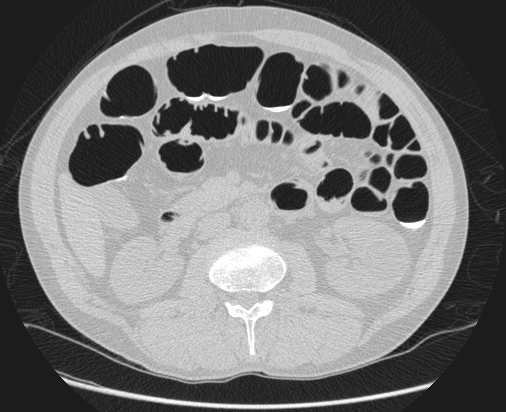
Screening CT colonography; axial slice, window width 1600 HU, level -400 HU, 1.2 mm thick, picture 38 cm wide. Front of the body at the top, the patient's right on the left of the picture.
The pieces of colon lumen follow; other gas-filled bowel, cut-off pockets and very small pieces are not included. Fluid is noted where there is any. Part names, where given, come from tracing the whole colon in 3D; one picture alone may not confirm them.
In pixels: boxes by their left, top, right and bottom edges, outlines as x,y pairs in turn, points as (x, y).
Position: supine (face up), as the fluid layers on the posterior side.
Height: about 7 cm above the top of the iliac crests. Colon lumen: 5 pieces.
1. Hepatic flexure, on the patient's right: (l=69, t=125, r=142, b=185); 3.4 cm wide.
2. Transverse colon, on the patient's right: (l=101, t=66, r=156, b=116); 3.3 cm wide.
3. Transverse colon, on the patient's right: (l=167, t=45, r=262, b=100); 3.8 cm wide; fluid fills about 5%, tagged bright, near 750 HU, up to 7 mm deep, fluid at (l=188, t=92, r=218, b=100).
4. Transverse colon, near the midline: (l=257, t=53, r=302, b=111); 2.9 cm wide; about 5% fluid, tagged (1090 HU), up to 5 mm deep, fluid at (l=266, t=105, r=289, b=111).
5. Descending colon, on the patient's left: (l=393, t=182, r=427, b=228); 2.5 cm wide; 10% of it is fluid, tagged (1060 HU), up to 8 mm deep, fluid at (l=401, t=218, r=424, b=228).
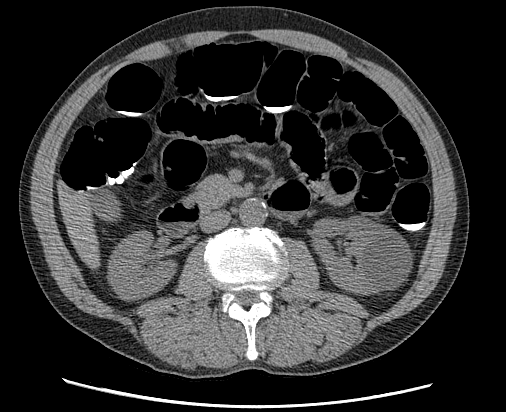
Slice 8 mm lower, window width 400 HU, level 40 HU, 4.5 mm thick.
The open lumen of the colon shows in 6 places.
1. Hepatic flexure running into the ascending colon, on the patient's right: (l=61, t=120, r=148, b=188); 2.9 cm wide; about 5% fluid, tagged (1000 HU), fluid at (l=108, t=163, r=133, b=183).
2. Transverse colon, on the patient's right: (l=108, t=64, r=159, b=110); 3.2 cm wide; gas, with bright residue at its wall.
3. Transverse colon, near the midline: (l=181, t=42, r=260, b=100); 3.8 cm wide; a little fluid, contrast-tagged, about 1050 HU, up to 5 mm deep, fluid at (l=206, t=94, r=225, b=100).
4. Transverse colon, on the patient's left: outline (286,51,298,53,304,67,294,84,289,108,274,112,266,108,266,105,259,99,258,93,267,73,282,53); 2.5 cm wide; 10% of it is fluid, tagged (1330 HU), up to 6 mm deep, fluid at (l=266, t=105, r=289, b=112).
5. Transverse colon, near the midline: (l=265, t=44, r=276, b=61); 0.7 cm wide.
6. Descending colon, on the patient's left: (l=393, t=185, r=428, b=229); 2.3 cm wide; about 10% fluid, contrast-tagged, about 1090 HU, up to 7 mm deep, fluid at (l=401, t=221, r=424, b=229).
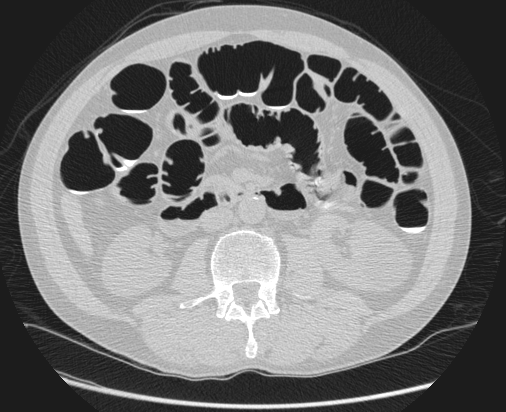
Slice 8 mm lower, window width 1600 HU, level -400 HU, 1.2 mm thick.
Colon lumen: 5 pieces.
1. Ascending colon near the hepatic flexure, on the patient's right: (l=61, t=132, r=114, b=190); 3.2 cm wide; gas-filled; some tagged residue lies along the wall.
2. Hepatic flexure, on the patient's right: outline (111,114,129,116,151,129,151,139,148,145,124,170,118,170,112,161,113,157,121,167,124,157,116,152,108,151,99,137,103,128,94,125,98,118,105,118); 2.9 cm wide; about 5% fluid, contrast-tagged, about 830 HU, up to 10 mm deep, fluid at (l=117, t=158, r=134, b=170).
3. Transverse colon, on the patient's right: (l=111, t=64, r=165, b=109); 3.3 cm wide; gas-filled; some tagged residue lies along the wall.
4. Transverse colon, across the midline: outline (255,41,296,52,302,61,303,68,292,80,291,98,281,109,270,108,262,98,273,78,273,66,265,77,259,73,253,95,232,98,218,97,218,91,210,88,199,69,199,58,204,52,207,55,210,48,214,53,225,45,236,49,238,45); 3.5 cm wide; under 5% fluid, tagged (590 HU), fluid at (l=229, t=89, r=247, b=98) and (l=217, t=92, r=227, b=98).
5. Descending colon, on the patient's left: (l=394, t=190, r=427, b=232); 2.2 cm wide; fluid fills about 10%, tagged bright, near 950 HU, up to 5 mm deep, fluid at (l=402, t=226, r=423, b=232).